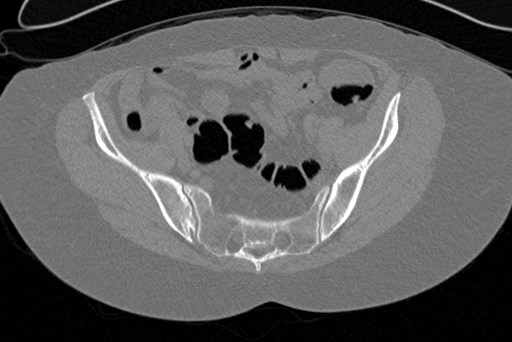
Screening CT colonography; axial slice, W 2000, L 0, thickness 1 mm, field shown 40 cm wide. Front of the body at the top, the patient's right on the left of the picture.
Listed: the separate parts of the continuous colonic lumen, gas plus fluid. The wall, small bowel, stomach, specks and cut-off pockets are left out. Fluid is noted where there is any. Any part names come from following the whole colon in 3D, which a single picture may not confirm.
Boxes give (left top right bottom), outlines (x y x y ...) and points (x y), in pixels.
The fluid lies against the anterior wall of the bowel, so the patient is prone (face down).
The slice lies about 7 cm below the top of the iliac crests. 6 separate pieces of colon lumen.
| Part | Side | Place | Width | Content |
| --- | --- | --- | --- | --- |
| sigmoid colon | on the patient's right | (193 121 227 162) | 2.3 cm | gas |
| sigmoid colon | near the midline | outline (229 115 247 117 243 123 248 129 251 129 254 124 262 128 263 142 258 149 260 157 251 166 237 161 233 156 238 150 232 148 231 139 233 134 223 120 224 117) | 2.0 cm | gas |
| sigmoid colon | near the midline | (262 163 273 180) | 0.7 cm | gas |
| sigmoid colon | on the patient's left | (274 167 305 189) | 1.5 cm | gas |
| sigmoid colon | on the patient's left | (302 161 319 177) | 0.9 cm | gas |
| sigmoid colon | on the patient's left | outline (333 63 336 67 335 78 337 82 348 73 360 71 369 81 371 86 371 90 367 96 360 98 360 95 357 93 351 96 351 102 346 104 336 101 332 96 334 85 327 78 327 74) | 1.7 cm | fluid fills about 55%, untagged (30 HU), fluid at (327 63 370 88) |